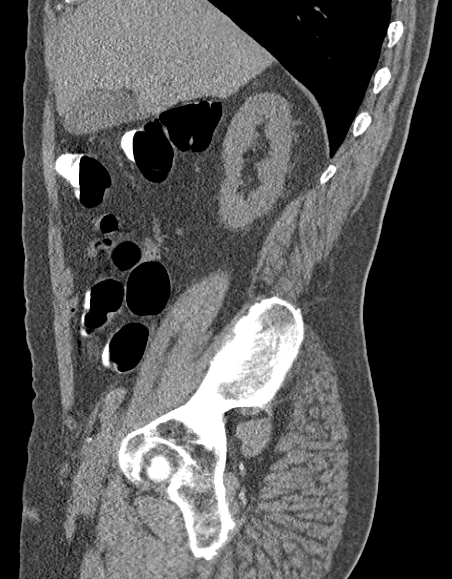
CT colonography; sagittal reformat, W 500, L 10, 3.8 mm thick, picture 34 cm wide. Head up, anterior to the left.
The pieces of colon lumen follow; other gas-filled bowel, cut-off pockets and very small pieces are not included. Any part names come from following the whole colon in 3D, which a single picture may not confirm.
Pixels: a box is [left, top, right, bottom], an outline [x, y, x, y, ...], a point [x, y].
Patient prone: fluid settles along the front wall.
The plane lies 7 cm right of the midline. Colon lumen: 7 pieces.
1. Loop of colon: outline [68, 154, 82, 154, 82, 158, 98, 163, 106, 171, 109, 183, 103, 188, 101, 197, 95, 204, 87, 205, 78, 198, 71, 181, 56, 169, 57, 160]; 2.6 cm wide; fluid fills about 40%, tagged (740 HU), up to 21 mm deep, fluid at [56, 154, 82, 197].
2. Loop of colon: outline [105, 282, 114, 282, 120, 287, 121, 292, 118, 307, 114, 310, 107, 310, 103, 316, 103, 321, 99, 324, 95, 326, 88, 325, 82, 319, 92, 313, 92, 290, 97, 285]; 2.1 cm wide; gas-filled; some tagged residue lies along the wall.
3. Loop of colon: outline [129, 325, 142, 326, 146, 330, 146, 337, 143, 349, 136, 362, 131, 367, 121, 370, 120, 365, 113, 358, 111, 352, 106, 355, 106, 359, 104, 359, 103, 353, 105, 347, 111, 344, 117, 333]; 2.4 cm wide; 5% of it is fluid, tagged bright, near 750 HU, up to 7 mm deep, fluid at [103, 345, 111, 359].
4. Loop of colon: [115, 244, 137, 268]; 1.6 cm wide; filled with gas.
5. Loop of colon: outline [149, 123, 156, 128, 171, 149, 169, 168, 156, 165, 142, 167, 144, 170, 158, 175, 160, 177, 158, 179, 149, 177, 136, 160, 131, 160, 128, 157, 122, 146, 123, 137, 132, 130, 142, 132, 147, 136, 149, 132, 146, 126]; 2.4 cm wide; fluid fills about 20%, tagged bright, near 800 HU, up to 13 mm deep, fluid at [122, 130, 138, 160].
6. Loop of colon: [127, 263, 168, 313]; 3.1 cm wide; no fluid.
7. Loop of colon: outline [202, 102, 207, 103, 209, 115, 212, 111, 212, 105, 217, 104, 220, 110, 219, 118, 204, 147, 201, 149, 192, 147, 196, 141, 194, 133, 191, 132, 186, 141, 186, 147, 182, 149, 172, 139, 167, 123, 160, 116, 173, 109, 190, 105, 196, 106]; 2.1 cm wide; gas only.